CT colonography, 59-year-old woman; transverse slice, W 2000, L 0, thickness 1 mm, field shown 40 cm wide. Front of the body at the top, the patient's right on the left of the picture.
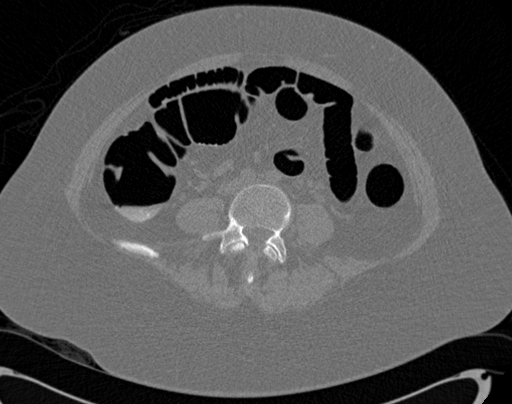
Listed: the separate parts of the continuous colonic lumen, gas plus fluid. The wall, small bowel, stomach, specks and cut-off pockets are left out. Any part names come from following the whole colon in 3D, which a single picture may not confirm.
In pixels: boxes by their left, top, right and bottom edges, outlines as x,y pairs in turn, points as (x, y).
The fluid lies against the back wall of the bowel, so the patient is supine (face up).
The slice lies at the top of the iliac crests. Colon lumen: 5 pieces.
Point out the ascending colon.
On the patient's right, (l=104, t=122, r=175, b=222), 3.8 cm wide, 15% of it is fluid, tagged (200 HU), up to 16 mm deep, fluid at (l=114, t=203, r=160, b=222).
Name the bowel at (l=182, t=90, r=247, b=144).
Cecum, 3.7 cm wide, gas only.
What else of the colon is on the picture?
Cecum near the ascending colon, on the patient's right, outline (175,100,177,101,182,126,190,142,188,144,183,144,181,141,169,133,156,121,155,118,155,113,157,111,165,109,169,102), 1.6 cm wide, no fluid.
Upper cecum or lowest ascending colon, on the patient's right, (l=169, t=140, r=184, b=156), 0.6 cm wide, gas-filled, no fluid.
Descending colon, on the patient's left, (l=366, t=164, r=402, b=206), 2.8 cm wide, filled with gas.